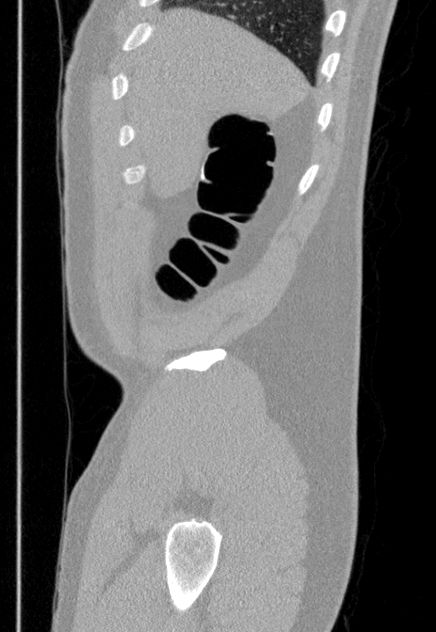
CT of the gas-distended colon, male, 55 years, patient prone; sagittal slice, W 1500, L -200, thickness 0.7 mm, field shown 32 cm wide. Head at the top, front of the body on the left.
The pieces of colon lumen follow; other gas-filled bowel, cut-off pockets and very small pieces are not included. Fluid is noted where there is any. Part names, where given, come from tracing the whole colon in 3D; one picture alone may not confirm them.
Positions are pixels; a box gives two corners and an outline is an SVG path.
The plane lies 12 cm right of the midline. 5 separate pieces of colon lumen.
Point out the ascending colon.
Outline M165 265H168L173 269L194 289L195 291L190 297L187 296L183 299L180 297L175 298L162 289L156 276L161 268Z, 1.6 cm wide; outline M181 239L191 240L214 266L215 272L206 285L198 284L170 259V251Z, 2.1 cm wide; x1=189 y1=213 x2=236 y2=247, 1.9 cm wide; hepatic flexure running into the ascending colon, x1=198 y1=115 x2=274 y2=213, 4.2 cm wide, under 5% fluid, tagged bright, near 420 HU, up to 6 mm deep, fluid at x1=200 y1=172 x2=207 y2=179; x1=205 y1=246 x2=227 y2=262, 0.6 cm wide.